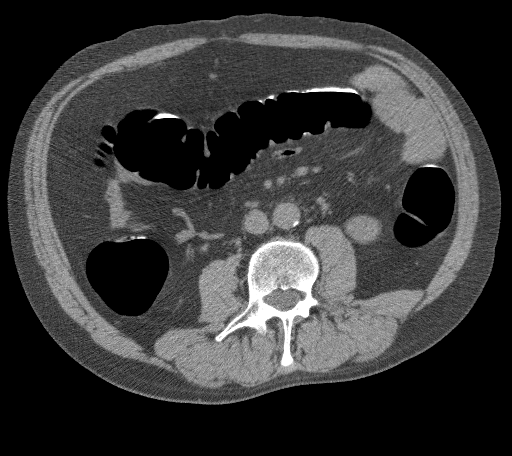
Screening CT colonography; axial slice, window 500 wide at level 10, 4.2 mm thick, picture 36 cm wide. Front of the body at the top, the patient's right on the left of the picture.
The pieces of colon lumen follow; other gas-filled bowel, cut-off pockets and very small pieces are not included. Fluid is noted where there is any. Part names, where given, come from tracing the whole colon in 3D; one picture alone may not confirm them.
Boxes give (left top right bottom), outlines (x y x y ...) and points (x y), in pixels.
Position: prone (face down), as the fluid layers on the front side.
Level: about 4 cm above the top of the iliac crests. 4 separate pieces of colon lumen.
1. Ascending colon, on the patient's right: (87 240 167 314); 4.3 cm wide.
2. Transverse colon, across the midline: outline (330 87 355 91 366 111 363 123 336 125 326 118 319 132 305 129 277 141 268 137 218 185 200 184 201 164 185 188 143 176 114 149 119 126 129 116 148 113 145 125 182 122 183 145 190 131 199 133 202 157 210 160 208 135 221 139 215 126 225 115 241 121 244 104 264 107 284 94); 3.4 cm wide; under 5% fluid, contrast-tagged, about 480 HU, up to 6 mm deep, fluid at (303 87 355 94).
3. Descending colon, on the patient's left: (396 216 431 244); 1.6 cm wide.
4. Descending colon, on the patient's left: (404 166 453 230); 3.2 cm wide.